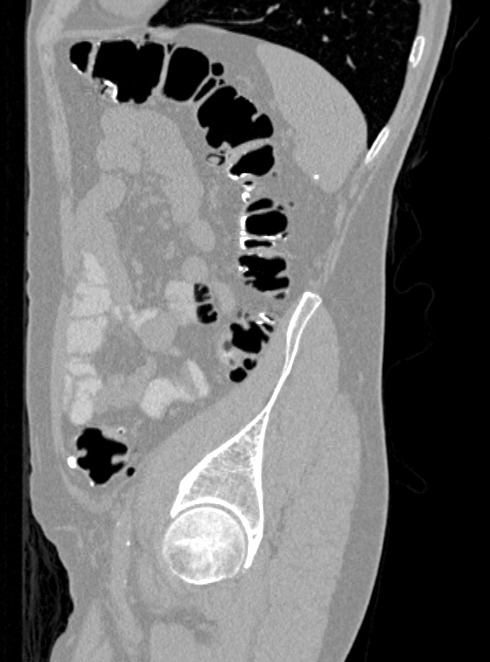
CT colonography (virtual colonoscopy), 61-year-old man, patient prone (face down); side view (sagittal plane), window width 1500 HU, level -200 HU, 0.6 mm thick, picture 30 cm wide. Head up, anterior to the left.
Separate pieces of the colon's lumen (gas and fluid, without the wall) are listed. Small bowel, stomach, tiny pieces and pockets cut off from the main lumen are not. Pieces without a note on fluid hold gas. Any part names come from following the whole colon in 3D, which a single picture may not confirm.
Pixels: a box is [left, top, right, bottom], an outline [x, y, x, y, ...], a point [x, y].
The plane lies 9 cm left of the midline. Colon lumen: 12 pieces.
| Part | Place | Width | Content |
| --- | --- | --- | --- |
| left colic (splenic) flexure running into the transverse colon | [70, 41, 90, 70] | 1.1 cm | almost all gas |
| sigmoid colon | outline [85, 429, 98, 429, 100, 435, 107, 441, 119, 442, 126, 447, 123, 453, 112, 454, 110, 457, 111, 465, 122, 465, 102, 483, 96, 483, 90, 476, 91, 470, 83, 468, 78, 463, 78, 459, 85, 457, 88, 453, 85, 446, 79, 448, 77, 445, 78, 439, 83, 435] | 1.5 cm | gas |
| left colic (splenic) flexure | [93, 40, 163, 103] | 2.9 cm | fluid fills about 5%, tagged (720 HU), fluid at [105, 81, 117, 98] |
| left colic (splenic) flexure | [164, 48, 208, 100] | 2.2 cm | gas |
| left colic (splenic) flexure | [195, 79, 215, 100] | 0.4 cm | gas |
| descending colon near the left colic (splenic) flexure | outline [228, 86, 235, 91, 234, 99, 241, 96, 252, 104, 255, 109, 250, 116, 252, 122, 263, 114, 267, 117, 272, 129, 269, 136, 247, 139, 235, 146, 225, 139, 216, 148, 208, 143, 206, 137, 210, 127, 200, 123, 199, 109, 218, 89] | 2.6 cm | gas |
| junction of the sigmoid and descending colon | [230, 368, 245, 380] | 0.7 cm | gas |
| descending colon | outline [266, 145, 271, 147, 271, 156, 273, 158, 273, 162, 266, 172, 263, 174, 254, 174, 253, 172, 240, 172, 239, 174, 234, 174, 231, 171, 234, 165, 240, 161, 243, 155, 249, 154, 254, 150, 262, 149] | 1.4 cm | gas-filled; some tagged residue lies along the wall |
| junction of the sigmoid and descending colon | outline [250, 322, 253, 322, 257, 325, 258, 328, 267, 337, 266, 341, 264, 339, 260, 340, 260, 346, 257, 352, 245, 351, 241, 347, 235, 346, 232, 342, 234, 337, 234, 330, 231, 328, 231, 325, 236, 324, 239, 325, 241, 329, 248, 330, 251, 328] | 1.3 cm | gas |
| descending colon | outline [242, 256, 256, 256, 257, 258, 268, 259, 269, 261, 270, 259, 282, 259, 284, 268, 277, 271, 273, 276, 276, 279, 286, 277, 287, 285, 273, 288, 272, 290, 259, 290, 253, 283, 257, 277, 254, 275, 244, 275, 244, 272, 249, 271, 250, 269, 244, 263, 241, 265, 239, 259] | 1.3 cm | gas |
| descending colon | [246, 211, 286, 235] | 1.3 cm | gas, with bright residue at its wall |
| descending colon | [248, 200, 271, 210] | 0.5 cm | gas |